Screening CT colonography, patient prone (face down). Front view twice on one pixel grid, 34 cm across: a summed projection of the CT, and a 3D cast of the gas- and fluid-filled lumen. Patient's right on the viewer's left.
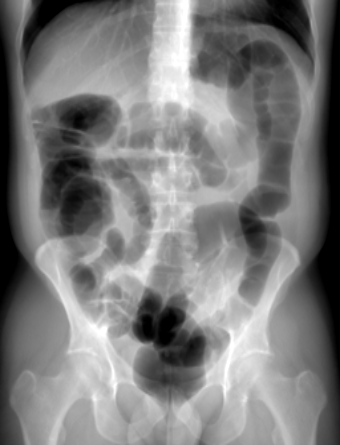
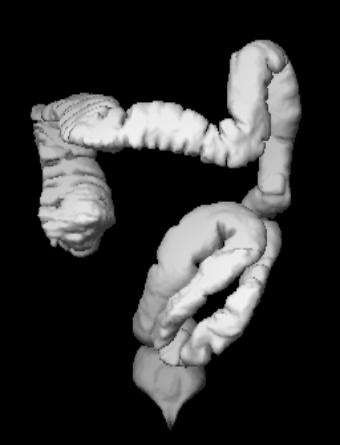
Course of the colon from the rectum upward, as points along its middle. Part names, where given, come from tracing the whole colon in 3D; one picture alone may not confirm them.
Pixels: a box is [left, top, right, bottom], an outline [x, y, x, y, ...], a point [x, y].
Rectum: [170, 426] to [180, 391] to [175, 361] to [177, 342].
Rectosigmoid region: [177, 342] to [158, 325] to [162, 299].
Sigmoid colon: [162, 299] to [177, 271] to [200, 241] to [232, 222] to [247, 245] to [218, 270] to [191, 300] to [169, 323] to [177, 350] to [200, 348] to [224, 326] to [246, 297] to [252, 288].
Junction of the sigmoid and descending colon: [252, 288] to [261, 263] to [259, 237] to [253, 225].
Descending colon: [253, 225] to [268, 202] to [276, 183] to [276, 150] to [280, 113] to [275, 74].
Splenic flexure: [275, 74] to [259, 54] to [245, 87].
Transverse colon: [245, 87] to [250, 126] to [226, 148] to [189, 134] to [152, 126] to [115, 135] to [92, 126] to [88, 118].
Hepatic flexure: [88, 118] to [79, 108] to [56, 132].
Ascending colon: [56, 132] to [67, 166] to [70, 174].
Upper cecum or lowest ascending colon: [70, 174] to [77, 207].
Cecum: [77, 207] to [76, 218].
Centerline length 150 cm. Gas 1,750 mL, fluid 90 mL. Most fluid lies in the sigmoid colon (50 mL). Widest in the rectum, 4.8 cm. The splenic flexure is 18 cm and the hepatic flexure 12 cm above the top of the iliac crests.